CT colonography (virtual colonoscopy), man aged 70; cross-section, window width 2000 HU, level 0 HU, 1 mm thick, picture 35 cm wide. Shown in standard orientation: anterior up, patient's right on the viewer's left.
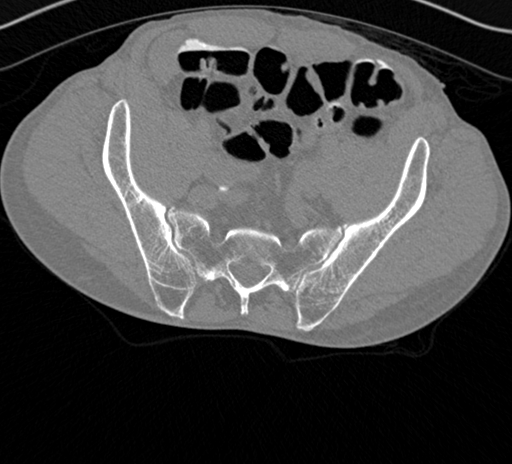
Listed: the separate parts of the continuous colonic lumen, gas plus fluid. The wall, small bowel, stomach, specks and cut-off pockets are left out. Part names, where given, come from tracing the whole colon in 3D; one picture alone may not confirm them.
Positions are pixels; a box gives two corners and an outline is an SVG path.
Patient prone (face down): fluid settles along the anterior wall.
Height: about 7 cm below the iliac crests. The open lumen of the colon shows in 2 places.
1. Cecum, on the patient's right: x1=181 y1=78 x2=238 y2=111; 1.8 cm wide; gas only.
2. Sigmoid colon, on the patient's left: outline M361 58L382 60L391 67V77L401 91L398 97L387 102L382 98H377L375 100L376 104L372 106H366L363 101H359L357 104L353 103L351 94L357 69L356 61Z; 2.6 cm wide; fluid fills about 15%, contrast-tagged, about 520 HU, fluid at x1=356 y1=58 x2=391 y2=71.